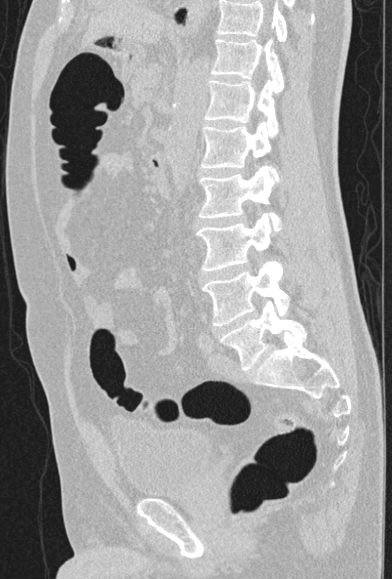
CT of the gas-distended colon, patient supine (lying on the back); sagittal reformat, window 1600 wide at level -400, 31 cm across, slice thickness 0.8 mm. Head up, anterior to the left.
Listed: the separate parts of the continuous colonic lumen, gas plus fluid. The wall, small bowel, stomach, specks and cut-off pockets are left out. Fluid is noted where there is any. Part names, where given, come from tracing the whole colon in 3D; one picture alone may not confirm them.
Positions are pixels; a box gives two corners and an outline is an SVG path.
The plane lies 2 cm left of the midline. Colon lumen: 5 pieces.
Transverse colon at outline M81 53H92L104 60L121 84L123 95L114 110L107 107L106 101L93 107L106 115L105 121L94 127L101 131L90 151L96 163L81 188H70L62 180L69 173L63 164L69 161L60 155L66 146L52 135L56 126L51 121L50 99L64 68Z: 3.9 cm wide. Sigmoid colon at outline M100 329L108 331L113 337V349L124 371L123 387L130 388L141 395L140 401L132 410L119 405L118 396L110 397L93 374L90 360L91 342L93 335Z: 2.4 cm wide. Sigmoid colon at x1=156 y1=400 x2=177 y2=420: 1.5 cm wide. Sigmoid colon near the rectum at x1=182 y1=381 x2=249 y2=423: 3.0 cm wide. Rectum at outline M301 428L310 431L315 447L313 465L305 476L296 482H285L287 492L283 497L265 498L251 510L233 511L231 489L241 470L257 463L255 456L267 441Z: 3.7 cm wide.